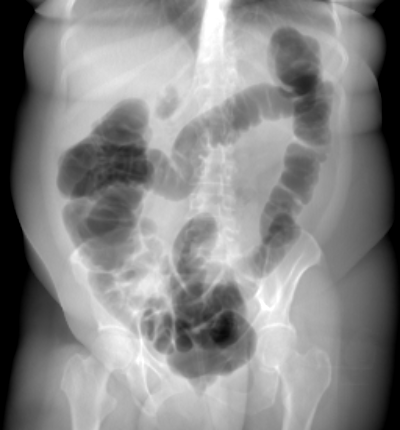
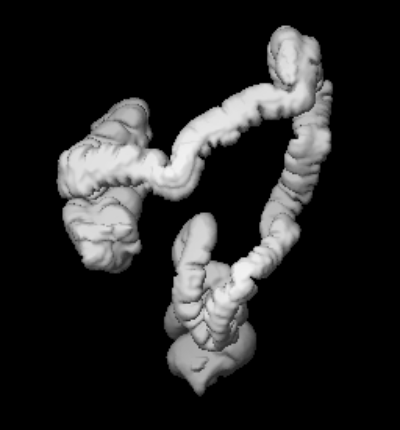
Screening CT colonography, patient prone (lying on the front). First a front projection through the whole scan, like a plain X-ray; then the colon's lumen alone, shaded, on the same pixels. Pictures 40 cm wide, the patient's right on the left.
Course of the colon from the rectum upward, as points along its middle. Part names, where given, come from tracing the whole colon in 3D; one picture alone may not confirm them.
Boxes give (left top right bottom), outlines (x y x y ...) and points (x y), in pixels.
Rectum: (200 386) -> (189 363) -> (220 352) -> (232 339).
Upper rectum or lowest sigmoid colon: (232 339) -> (209 330) -> (192 311).
Sigmoid colon: (192 311) -> (221 307) -> (224 300) -> (207 278) -> (189 255) -> (201 230) -> (192 258) -> (184 295) -> (199 326) -> (226 334) -> (220 313) -> (243 287) -> (260 263).
Junction of the sigmoid and descending colon: (260 263) -> (282 239) -> (276 236) -> (274 222).
Descending colon: (274 222) -> (293 191) -> (302 164) -> (315 136) -> (315 115) -> (310 87) -> (291 68) -> (287 60).
Left colic (splenic) flexure: (287 60) -> (298 49) -> (303 86).
Transverse colon: (303 86) -> (276 102) -> (241 111) -> (209 130) -> (187 158) -> (170 184) -> (137 167) -> (96 167) -> (73 181) -> (90 159) -> (112 141).
Hepatic flexure: (112 141) -> (124 120) -> (118 132).
Ascending colon: (118 132) -> (121 170) -> (118 186).
Cecum-ascending junction: (118 186) -> (109 214).
Cecum: (109 214) -> (106 226) -> (114 229).
The colon measures 169 cm along its middle. Lumen volume: 1,780 mL gas, 40 mL fluid. The lumen is widest in the rectum (4.2 cm). The splenic flexure is 18 cm and the hepatic flexure 10 cm above the iliac crests.